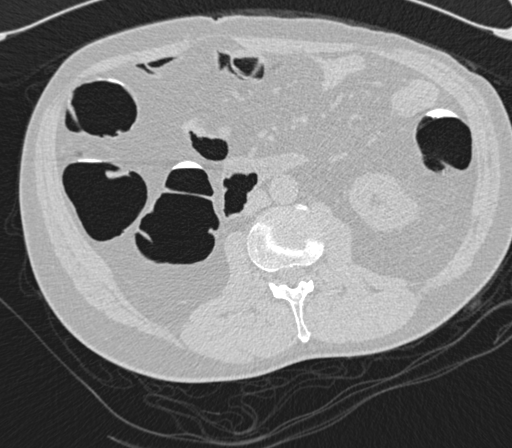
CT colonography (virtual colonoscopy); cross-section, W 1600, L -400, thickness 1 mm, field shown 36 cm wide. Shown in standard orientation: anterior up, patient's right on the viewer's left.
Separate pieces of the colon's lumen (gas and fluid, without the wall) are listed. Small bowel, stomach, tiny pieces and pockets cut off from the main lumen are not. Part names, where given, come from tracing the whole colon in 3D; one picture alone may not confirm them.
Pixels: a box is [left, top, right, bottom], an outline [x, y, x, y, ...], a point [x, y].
The fluid lies against the front wall of the bowel, so the patient is prone (face down).
Level: about 6 cm above the top of the iliac crests. Colon lumen: 6 pieces.
1. Colon, on the patient's right: [63, 163, 146, 240]; 3.9 cm wide; gas, with bright residue at its wall.
2. Colon, on the patient's right: [66, 112, 79, 131]; 0.6 cm wide; filled with gas.
3. Colon, on the patient's right: [72, 82, 135, 136]; 3.7 cm wide; gas, with bright residue at its wall.
4. Colon, on the patient's right: [136, 194, 218, 263]; 4.1 cm wide; gas-filled, no fluid.
5. Colon, on the patient's right: [166, 162, 212, 195]; 2.1 cm wide; about 15% fluid, contrast-tagged, about 1000 HU, up to 6 mm deep, fluid at [174, 162, 200, 169].
6. Colon, on the patient's left: [417, 109, 470, 170]; 3.2 cm wide; 10% of it is fluid, contrast-tagged, about 950 HU, up to 8 mm deep, fluid at [426, 109, 456, 119].
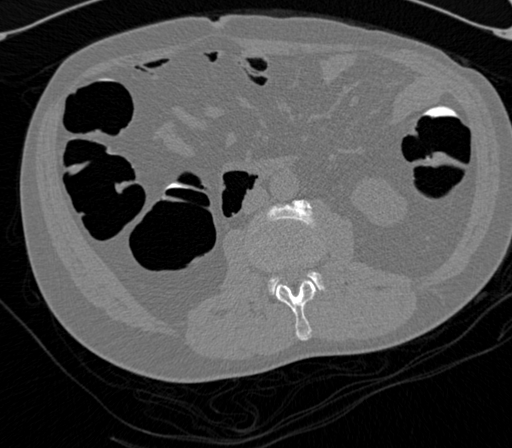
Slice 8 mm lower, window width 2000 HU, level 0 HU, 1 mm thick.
The open lumen of the colon shows in 6 places.
1. Colon, on the patient's right: outline [73, 140, 101, 145, 106, 154, 128, 162, 134, 178, 115, 181, 113, 187, 118, 194, 131, 185, 143, 190, 144, 200, 139, 211, 110, 237, 98, 239, 90, 233, 82, 219, 86, 214, 77, 211, 66, 188, 64, 175, 75, 175, 91, 162, 65, 164, 67, 144]; 3.1 cm wide; filled with gas.
2. Colon, on the patient's right: [64, 82, 132, 134]; 3.4 cm wide; gas-filled; some tagged residue lies along the wall.
3. Colon, on the patient's right: [129, 189, 215, 269]; 4.5 cm wide; gas-filled; some tagged residue lies along the wall.
4. Colon, on the patient's right: [178, 173, 203, 188]; 0.7 cm wide; filled with gas.
5. Colon, on the patient's left: [402, 106, 469, 162]; 3.0 cm wide; about 10% fluid, tagged (1040 HU), up to 9 mm deep, fluid at [424, 106, 456, 118].
6. Colon, on the patient's left: [414, 166, 463, 196]; 2.0 cm wide; filled with gas.
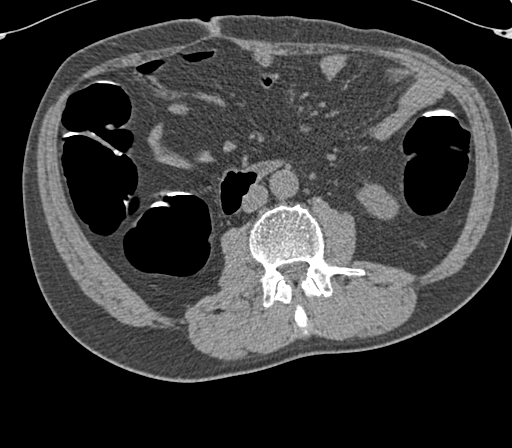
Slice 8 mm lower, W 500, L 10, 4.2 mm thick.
Colon lumen: 4 pieces.
1. Colon, on the patient's right: outline [99, 84, 115, 87, 128, 102, 129, 111, 125, 120, 119, 125, 106, 122, 101, 128, 106, 132, 123, 131, 129, 135, 129, 144, 124, 149, 119, 149, 90, 128, 70, 129, 63, 122, 70, 97]; 2.8 cm wide; gas-filled; some tagged residue lies along the wall.
2. Colon, on the patient's right: [63, 136, 136, 232]; 4.1 cm wide; gas-filled; some tagged residue lies along the wall.
3. Colon, on the patient's right: [125, 196, 209, 274]; 4.3 cm wide; gas-filled; some tagged residue lies along the wall.
4. Colon, on the patient's left: [404, 111, 468, 212]; 3.6 cm wide; a little fluid, tagged (670 HU), up to 6 mm deep, fluid at [423, 111, 453, 118].